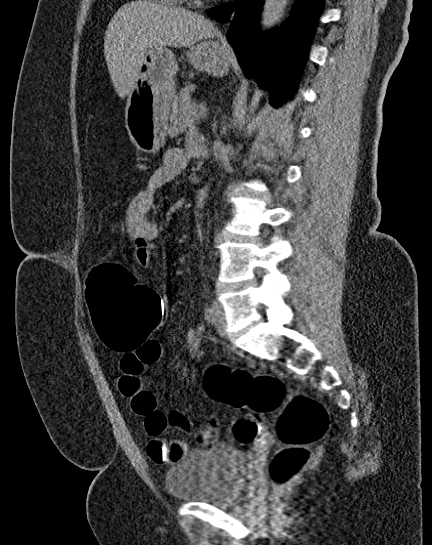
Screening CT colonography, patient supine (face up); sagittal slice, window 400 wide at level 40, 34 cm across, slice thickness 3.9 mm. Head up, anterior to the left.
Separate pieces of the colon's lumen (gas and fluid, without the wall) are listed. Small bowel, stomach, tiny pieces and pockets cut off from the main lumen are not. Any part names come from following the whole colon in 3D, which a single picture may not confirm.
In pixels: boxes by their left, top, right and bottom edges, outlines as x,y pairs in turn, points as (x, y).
The plane lies 2 cm left of the midline. 5 separate pieces of colon lumen.
Transverse colon at (l=86, t=265, r=164, b=349): 4.6 cm wide, filled with gas. Sigmoid colon near the rectum at outline (217,366,227,369,230,377,238,371,244,372,252,381,261,377,276,380,282,387,280,400,269,410,259,410,246,400,239,406,235,406,216,399,206,386,206,377,207,373): 2.5 cm wide, gas-filled, no fluid. Sigmoid colon at (l=235, t=420, r=261, b=440): 1.2 cm wide, part gas, part fluid. Rectum at (l=272, t=450, r=305, b=478): 1.6 cm wide, gas only. Rectum at (l=278, t=401, r=326, b=443): 3.1 cm wide, filled with gas.